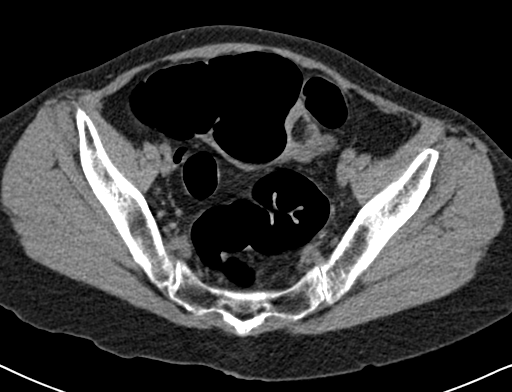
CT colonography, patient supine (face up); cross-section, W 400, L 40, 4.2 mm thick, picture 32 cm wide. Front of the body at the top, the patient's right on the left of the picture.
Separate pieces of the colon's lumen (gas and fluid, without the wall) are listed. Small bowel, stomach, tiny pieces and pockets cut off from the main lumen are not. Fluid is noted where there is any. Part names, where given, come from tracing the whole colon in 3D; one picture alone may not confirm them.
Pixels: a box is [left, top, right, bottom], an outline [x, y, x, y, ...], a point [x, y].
Height: about 8 cm below the iliac crests. The open lumen of the colon shows in 5 places.
| Part | Side | Place | Width |
| --- | --- | --- | --- |
| ascending colon | on the patient's right | [134, 87, 149, 121] | 0.7 cm |
| cecum near the ascending colon | near the midline | [148, 53, 301, 159] | 4.9 cm |
| sigmoid colon | on the patient's right | [185, 154, 215, 196] | 2.0 cm |
| sigmoid colon near the rectum | across the midline | outline [279, 173, 304, 178, 325, 198, 327, 215, 323, 223, 299, 243, 266, 250, 247, 242, 241, 248, 221, 248, 217, 261, 205, 259, 194, 241, 193, 230, 210, 210, 243, 201, 265, 212, 270, 228, 275, 226, 277, 214, 288, 217, 296, 227, 300, 224, 295, 213, 305, 209, 302, 202, 285, 209, 278, 206, 276, 189, 271, 191, 268, 203, 257, 195, 261, 182] | 2.6 cm |
| sigmoid colon | on the patient's left | [305, 79, 345, 125] | 2.0 cm |